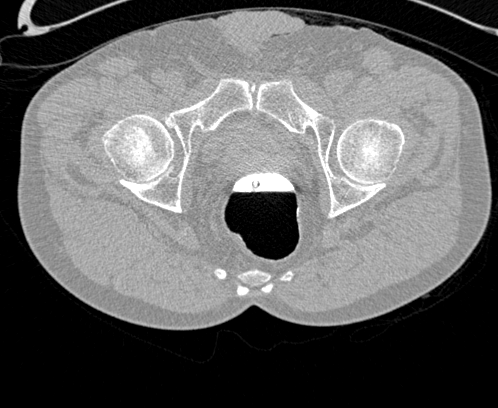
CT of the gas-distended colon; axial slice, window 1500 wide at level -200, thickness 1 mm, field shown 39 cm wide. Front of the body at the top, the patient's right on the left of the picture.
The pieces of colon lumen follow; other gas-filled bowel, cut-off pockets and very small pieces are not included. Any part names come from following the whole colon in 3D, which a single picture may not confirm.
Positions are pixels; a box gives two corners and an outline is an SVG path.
Patient prone: fluid settles along the anterior wall.
Height: about 15 cm below the top of the iliac crests. The open lumen of the colon shows in one place.
Rectum, near the midline, at x1=225 y1=171 x2=298 y2=259: 5.3 cm wide, fluid fills about 25%, tagged (1500 HU), up to 21 mm deep, fluid at x1=232 y1=171 x2=293 y2=197.